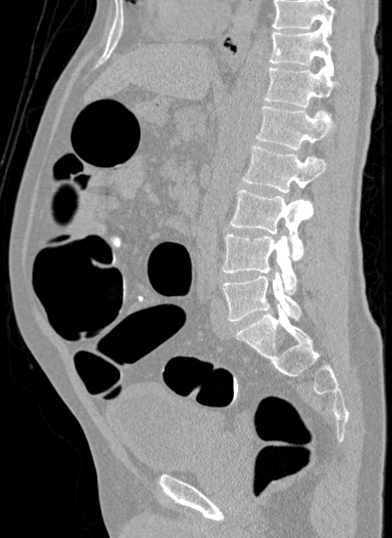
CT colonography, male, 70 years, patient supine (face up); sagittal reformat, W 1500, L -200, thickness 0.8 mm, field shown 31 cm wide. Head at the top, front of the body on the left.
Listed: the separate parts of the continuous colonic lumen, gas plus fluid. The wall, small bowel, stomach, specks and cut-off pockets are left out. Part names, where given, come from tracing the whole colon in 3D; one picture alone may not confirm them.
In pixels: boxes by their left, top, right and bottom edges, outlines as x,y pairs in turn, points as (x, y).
The plane lies 1 cm left of the midline. The open lumen of the colon shows in 10 places.
1. Loop of colon: (l=33, t=236, r=121, b=339); 5.4 cm wide; gas, with bright residue at its wall.
2. Loop of colon: (l=53, t=185, r=76, b=222); 1.7 cm wide; filled with gas.
3. Loop of colon: (l=71, t=99, r=139, b=166); 5.0 cm wide; gas only.
4. Loop of colon: outline (79,351,86,351,112,365,119,373,118,379,106,389,98,393,90,393,75,365,74,358); 2.5 cm wide; gas only.
5. Loop of colon: outline (163,304,181,308,185,319,174,333,149,352,134,362,118,363,98,348,100,340,128,316); 3.2 cm wide; filled with gas.
6. Loop of colon: (l=105, t=386, r=120, b=398); 0.5 cm wide; gas-filled, no fluid.
7. Loop of colon: (l=148, t=242, r=190, b=295); 3.4 cm wide; filled with gas.
8. Loop of colon: (l=163, t=357, r=232, b=406); 2.7 cm wide; gas-filled; some tagged residue lies along the wall.
9. Loop of colon: outline (269,446,303,448,309,452,308,460,298,470,271,480,256,495,254,480,257,456); 2.5 cm wide; gas-filled, no fluid.
10. Loop of colon: (l=255, t=397, r=310, b=444); 3.2 cm wide; no fluid.